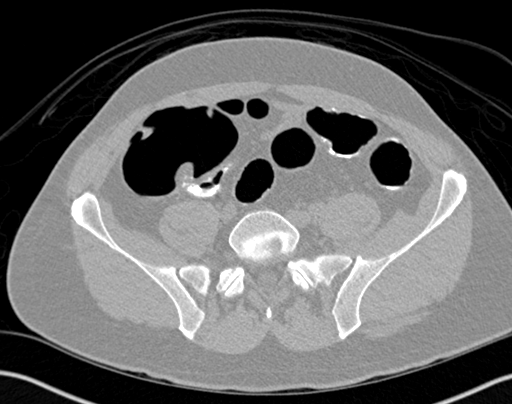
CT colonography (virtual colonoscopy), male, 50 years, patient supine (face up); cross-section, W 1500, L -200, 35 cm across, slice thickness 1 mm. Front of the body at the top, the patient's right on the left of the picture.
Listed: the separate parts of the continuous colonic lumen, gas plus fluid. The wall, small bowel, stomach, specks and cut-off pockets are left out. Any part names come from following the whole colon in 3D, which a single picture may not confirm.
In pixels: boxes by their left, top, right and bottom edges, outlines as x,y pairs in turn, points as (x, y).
The slice lies about 4 cm below the top of the iliac crests. Colon lumen: 5 pieces.
1. Cecum near the ascending colon, on the patient's right: (l=123, t=107, r=237, b=194); 3.7 cm wide; no fluid.
2. Sigmoid colon, near the midline: (l=236, t=159, r=273, b=201); 2.0 cm wide; gas-filled, no fluid.
3. Sigmoid colon, on the patient's left: (l=272, t=128, r=314, b=167); 2.5 cm wide; gas-filled, no fluid.
4. Sigmoid colon, on the patient's left: outline (316,107,330,114,345,113,369,120,375,126,376,131,355,151,338,152,333,149,333,142,317,132,307,121,307,113); 2.4 cm wide; gas, with bright residue at its wall.
5. Junction of the sigmoid and descending colon, on the patient's left: (l=370, t=142, r=410, b=189); 2.6 cm wide; 5% of it is fluid, tagged bright, near 510 HU, up to 3 mm deep, fluid at (l=384, t=185, r=400, b=189).